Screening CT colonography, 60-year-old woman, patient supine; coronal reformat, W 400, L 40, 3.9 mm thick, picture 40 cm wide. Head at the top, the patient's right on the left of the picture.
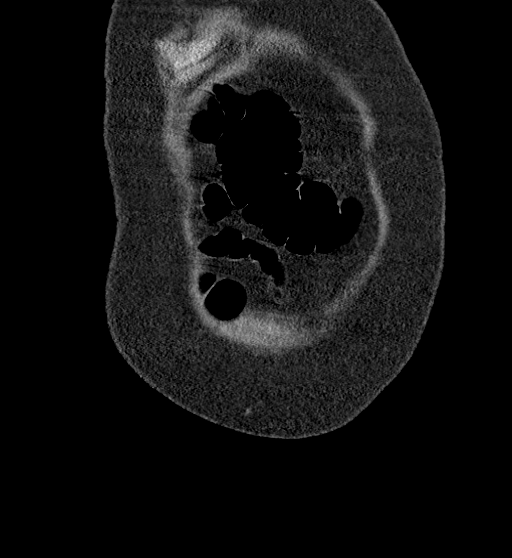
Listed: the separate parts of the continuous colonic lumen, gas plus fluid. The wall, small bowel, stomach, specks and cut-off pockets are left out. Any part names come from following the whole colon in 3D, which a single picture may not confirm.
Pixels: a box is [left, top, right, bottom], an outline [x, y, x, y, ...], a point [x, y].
Colon lumen: 4 pieces.
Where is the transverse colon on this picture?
On the patient's left, outline [263, 94, 280, 100, 282, 113, 298, 128, 288, 138, 299, 144, 294, 151, 299, 166, 281, 171, 297, 176, 289, 193, 296, 191, 301, 202, 302, 186, 317, 183, 331, 192, 339, 216, 344, 206, 354, 207, 346, 237, 328, 249, 315, 241, 310, 251, 293, 251, 287, 246, 290, 234, 275, 242, 265, 233, 264, 220, 244, 216, 250, 202, 239, 206, 229, 194, 224, 176, 233, 169, 223, 169, 217, 145, 243, 123, 248, 103], 4.8 cm wide, gas only; transverse colon running into the hepatic flexure, near the midline, outline [227, 88, 232, 94, 239, 95, 245, 99, 242, 108, 242, 115, 231, 124, 227, 119, 226, 112, 222, 105, 222, 99], 1.6 cm wide, filled with gas.
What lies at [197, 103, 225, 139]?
Hepatic flexure, 1.6 cm wide, gas only.
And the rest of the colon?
Cecum, near the midline, [210, 283, 242, 314], 2.3 cm wide, gas-filled, no fluid.